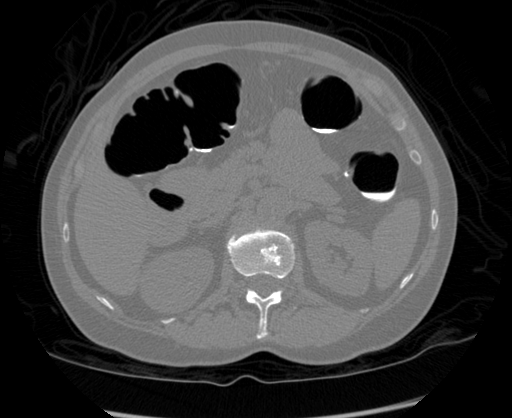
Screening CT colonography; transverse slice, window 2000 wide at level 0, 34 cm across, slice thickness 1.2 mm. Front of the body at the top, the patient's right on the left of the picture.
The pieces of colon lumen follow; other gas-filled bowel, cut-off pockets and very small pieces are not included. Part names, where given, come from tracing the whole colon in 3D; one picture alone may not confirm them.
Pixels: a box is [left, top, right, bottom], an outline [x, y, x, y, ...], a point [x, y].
The fluid lies against the posterior wall of the bowel, so the patient is supine.
The slice lies about 9 cm above the top of the iliac crests. The open lumen of the colon shows in 3 places.
Hepatic flexure running into the ascending colon, on the patient's right, at outline [216, 63, 227, 66, 239, 79, 235, 121, 219, 123, 228, 133, 219, 135, 223, 142, 197, 147, 184, 124, 183, 145, 187, 153, 178, 161, 129, 175, 113, 170, 105, 149, 121, 119, 127, 114, 136, 115, 133, 106, 137, 99, 148, 100, 152, 90, 160, 90, 168, 101, 165, 89, 170, 88, 176, 99, 180, 97, 193, 108, 193, 99, 177, 87, 176, 77, 184, 71]: 3.8 cm wide, gas, with bright residue at its wall. Transverse colon, on the patient's left, at [302, 77, 360, 133]: 3.3 cm wide, about 5% fluid, tagged (1790 HU), up to 5 mm deep, fluid at [312, 127, 337, 133]. Descending colon, on the patient's left, at [351, 153, 397, 201]: 2.6 cm wide, 15% of it is fluid, tagged (1160 HU), up to 10 mm deep, fluid at [361, 187, 394, 201].